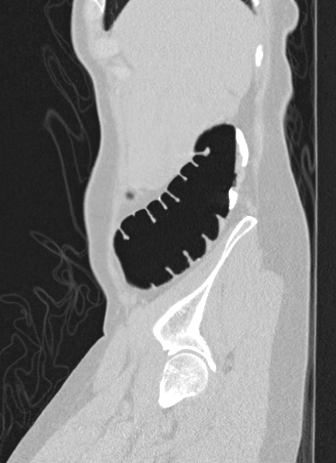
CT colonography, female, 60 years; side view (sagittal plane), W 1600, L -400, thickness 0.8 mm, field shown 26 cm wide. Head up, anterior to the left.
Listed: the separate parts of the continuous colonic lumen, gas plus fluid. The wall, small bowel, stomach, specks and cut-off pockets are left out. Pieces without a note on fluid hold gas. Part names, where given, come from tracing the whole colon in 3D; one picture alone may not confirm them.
Positions are pixels; a box gives two corners and an outline is an SVG path.
The fluid lies against the back wall of the bowel, so the patient is supine (lying on the back).
The plane lies 10 cm right of the midline. Colon lumen: one piece.
1. Ascending colon near the right colic (hepatic) flexure: outline M220 125L241 132L248 162L233 171V207L225 216L214 214L216 237L202 233L204 252L194 259L183 249L188 266L177 274L166 265L171 276L166 281L146 288L129 282L114 245L118 230L130 239L122 222L144 209L154 223L147 207L158 201L166 210L164 193L178 203L169 184L178 175L188 179L181 169L188 163L198 167L193 158L211 152L208 145L196 151L198 139Z; 3.8 cm wide; fluid fills about 5%, contrast-tagged, about 730 HU, up to 12 mm deep, fluid at x1=234 y1=129 x2=248 y2=170 and x1=228 y1=185 x2=236 y2=208.